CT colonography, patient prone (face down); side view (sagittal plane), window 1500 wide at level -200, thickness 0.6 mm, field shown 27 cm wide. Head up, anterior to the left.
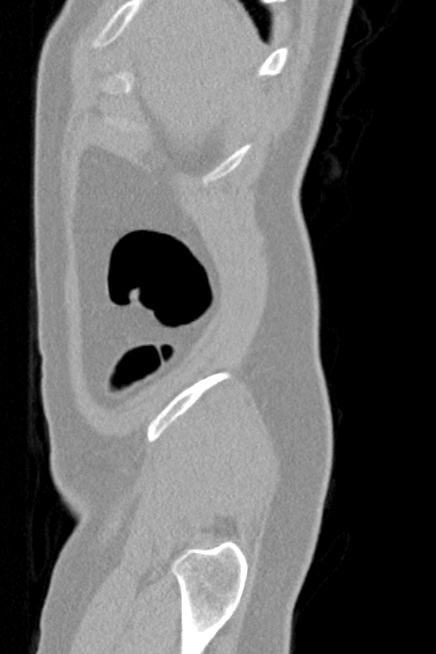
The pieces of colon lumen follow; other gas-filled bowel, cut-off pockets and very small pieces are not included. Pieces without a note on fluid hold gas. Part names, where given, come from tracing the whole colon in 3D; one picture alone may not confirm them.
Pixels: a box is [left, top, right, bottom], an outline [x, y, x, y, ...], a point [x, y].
The plane lies 14 cm left of the midline. 2 separate pieces of colon lumen.
1. Colon: [108, 230, 211, 325]; 4.0 cm wide.
2. Colon: outline [142, 346, 154, 347, 159, 359, 158, 366, 139, 379, 135, 379, 128, 384, 123, 384, 120, 387, 114, 386, 112, 384, 112, 378, 120, 360, 127, 352]; 1.7 cm wide.